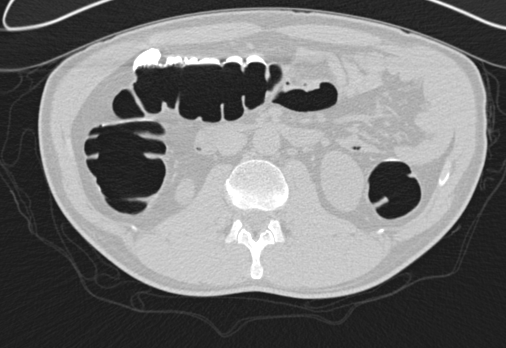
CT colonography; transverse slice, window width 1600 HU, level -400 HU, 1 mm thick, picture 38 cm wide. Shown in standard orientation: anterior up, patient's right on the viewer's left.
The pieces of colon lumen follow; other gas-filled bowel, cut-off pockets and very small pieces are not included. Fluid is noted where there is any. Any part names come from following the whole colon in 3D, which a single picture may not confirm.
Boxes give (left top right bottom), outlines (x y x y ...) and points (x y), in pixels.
Position: prone (lying on the front), as the fluid layers on the front side.
The slice lies about 8 cm above the top of the iliac crests. 4 separate pieces of colon lumen.
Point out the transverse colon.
On the patient's right, (113 90 143 117), 1.6 cm wide; on the patient's right, (134 48 280 121), 3.8 cm wide, 20% of it is fluid, tagged bright, near 770 HU, fluid at outline (151 48 158 50 162 59 167 56 179 55 198 59 215 58 222 61 231 56 247 57 257 55 265 63 250 62 245 68 235 62 228 62 222 67 215 64 187 65 182 68 172 65 163 68 142 67 136 70 134 68 136 58).
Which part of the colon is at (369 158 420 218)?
Descending colon, 2.6 cm wide.
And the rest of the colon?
Ascending colon, on the patient's right, (85 119 165 212), 3.9 cm wide.
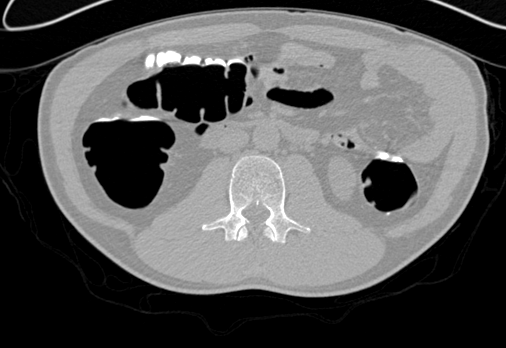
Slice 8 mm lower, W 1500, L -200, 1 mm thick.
The open lumen of the colon shows in 3 places.
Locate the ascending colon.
On the patient's right, (83 116 174 207), 4.9 cm wide, fluid fills about 5%, tagged bright, near 610 HU, up to 4 mm deep, fluid at (129 116 158 121) and (96 117 119 122).
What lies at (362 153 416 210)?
Descending colon, 3.1 cm wide, 10% of it is fluid, tagged bright, near 900 HU, up to 8 mm deep, fluid at (376 153 402 163).
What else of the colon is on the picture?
Transverse colon, on the patient's right, outline (177 53 182 57 226 62 241 59 245 85 240 108 231 112 229 96 225 94 223 118 205 119 204 107 198 110 196 122 179 118 176 107 172 110 162 107 162 88 157 79 156 107 140 107 131 101 128 87 165 68 176 67), 3.8 cm wide, fluid fills about 10%, contrast-tagged, about 720 HU, fluid at (176 53 243 68).
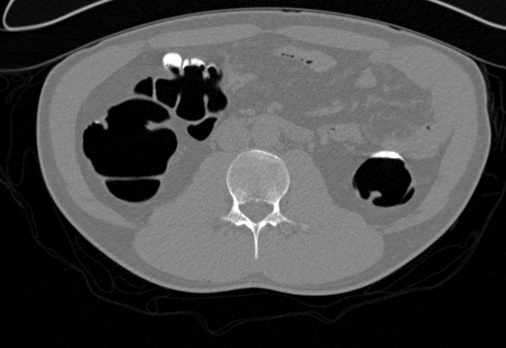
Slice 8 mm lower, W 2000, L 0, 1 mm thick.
6 separate pieces of colon lumen.
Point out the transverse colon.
On the patient's right, (135 78 151 95), 1.0 cm wide; on the patient's right, outline (192 58 213 65 216 74 220 75 214 86 226 100 221 109 210 110 209 96 204 93 204 114 198 119 187 119 178 115 180 91 176 95 174 105 170 106 158 99 156 89 157 80 171 81 178 76 183 77 183 59), 2.4 cm wide, 10% of it is fluid, contrast-tagged, about 720 HU, up to 8 mm deep, fluid at (183 58 213 68); on the patient's right, (170 52 180 73), 0.8 cm wide, 85% of it is fluid, tagged (990 HU), up to 13 mm deep, fluid at (170 52 180 68).
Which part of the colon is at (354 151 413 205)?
Descending colon, 3.0 cm wide, fluid fills about 10%, tagged bright, near 970 HU, up to 7 mm deep, fluid at (371 151 401 160).
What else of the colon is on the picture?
Ascending colon, on the patient's right, (83 100 176 176), 4.1 cm wide.
Ascending colon, on the patient's right, (107 180 159 201), 1.6 cm wide.